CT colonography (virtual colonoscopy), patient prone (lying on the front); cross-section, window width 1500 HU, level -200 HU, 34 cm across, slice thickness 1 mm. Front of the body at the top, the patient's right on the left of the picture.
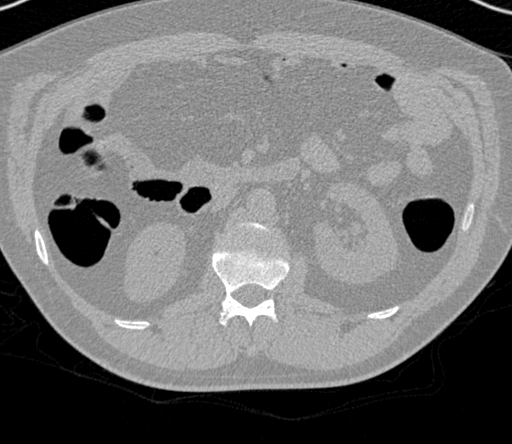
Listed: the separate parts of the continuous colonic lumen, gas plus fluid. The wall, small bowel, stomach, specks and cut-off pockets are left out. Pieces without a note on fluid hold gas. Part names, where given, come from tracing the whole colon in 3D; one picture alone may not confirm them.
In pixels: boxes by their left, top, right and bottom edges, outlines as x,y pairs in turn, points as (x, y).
Height: about 10 cm above the top of the iliac crests. 2 separate pieces of colon lumen.
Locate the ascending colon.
On the patient's right, (l=49, t=199, r=119, b=266), 3.2 cm wide.
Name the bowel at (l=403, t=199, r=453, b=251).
Descending colon, 3.0 cm wide.
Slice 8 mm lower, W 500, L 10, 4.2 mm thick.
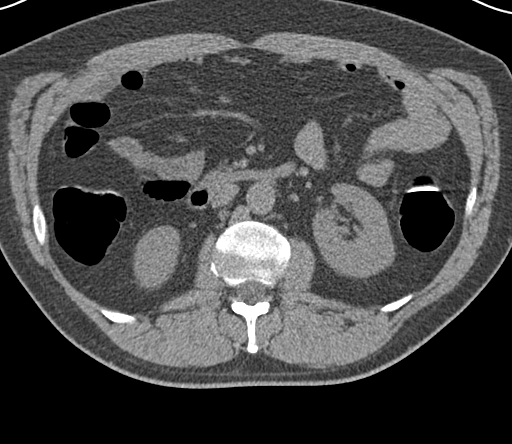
The open lumen of the colon shows in 2 places.
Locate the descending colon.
On the patient's left, (l=401, t=192, r=453, b=250), 2.8 cm wide, gas, with bright residue at its wall.
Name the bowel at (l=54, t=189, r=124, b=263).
Ascending colon, 2.5 cm wide.
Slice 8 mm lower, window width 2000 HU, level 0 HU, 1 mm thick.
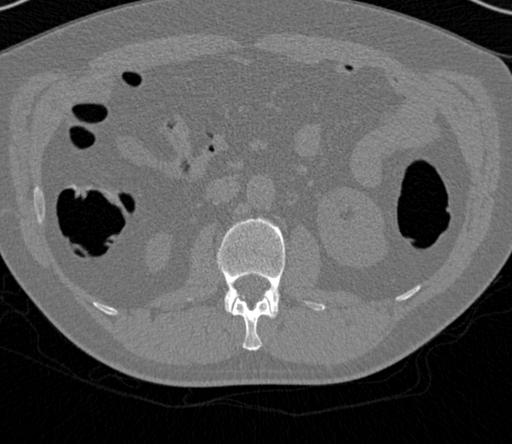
3 separate pieces of colon lumen.
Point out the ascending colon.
On the patient's right, outline (68,189,73,191,75,199,80,197,82,200,90,191,96,191,119,210,124,223,117,233,106,237,103,245,107,248,101,254,92,255,80,243,72,242,63,233,57,204,60,194), 3.1 cm wide; ascending colon near the cecum, on the patient's right, (l=120, t=194, r=133, b=211), 0.6 cm wide.
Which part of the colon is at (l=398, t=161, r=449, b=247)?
Descending colon, 3.2 cm wide.